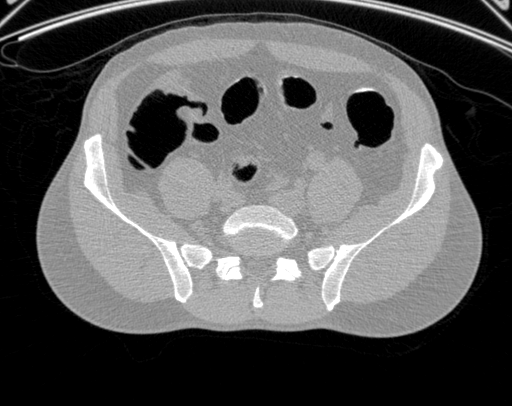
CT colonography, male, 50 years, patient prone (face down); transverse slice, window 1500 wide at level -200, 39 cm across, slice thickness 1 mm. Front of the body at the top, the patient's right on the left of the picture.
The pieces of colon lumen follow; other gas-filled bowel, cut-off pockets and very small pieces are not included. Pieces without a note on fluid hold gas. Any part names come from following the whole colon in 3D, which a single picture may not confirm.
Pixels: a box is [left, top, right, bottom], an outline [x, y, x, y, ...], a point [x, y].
The slice lies about 4 cm below the top of the iliac crests. The open lumen of the colon shows in 4 places.
| Part | Side | Place | Width | Content |
| --- | --- | --- | --- | --- |
| cecum | on the patient's right | outline [155, 92, 157, 97, 160, 92, 165, 96, 185, 98, 190, 103, 202, 103, 206, 108, 204, 112, 199, 104, 183, 104, 174, 110, 176, 117, 185, 126, 183, 139, 153, 167, 131, 148, 127, 132, 137, 131, 131, 124, 134, 113] | 3.4 cm | gas |
| sigmoid colon | near the midline | [222, 78, 257, 123] | 2.5 cm | gas |
| sigmoid colon | on the patient's left | [284, 78, 314, 107] | 2.0 cm | gas |
| sigmoid colon near the descending colon | on the patient's left | [347, 88, 393, 146] | 2.9 cm | fluid fills about 5%, contrast-tagged, about 430 HU, up to 5 mm deep, fluid at [355, 88, 371, 93] |
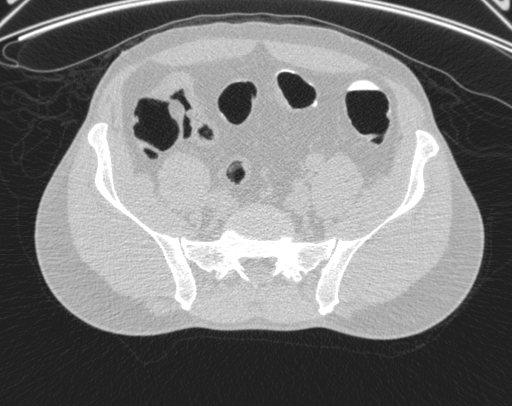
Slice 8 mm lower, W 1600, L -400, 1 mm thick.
5 separate pieces of colon lumen.
| Part | Side | Place | Width | Content |
| --- | --- | --- | --- | --- |
| cecum | on the patient's right | [134, 99, 177, 149] | 2.5 cm | gas |
| cecum | on the patient's right | [173, 91, 189, 109] | 0.4 cm | gas |
| sigmoid colon | near the midline | [219, 82, 255, 123] | 2.2 cm | gas |
| sigmoid colon | on the patient's left | [278, 73, 314, 107] | 1.9 cm | gas, with bright residue at its wall |
| sigmoid colon near the descending colon | on the patient's left | [346, 81, 388, 133] | 2.9 cm | about 15% fluid, tagged (650 HU), up to 9 mm deep, fluid at [348, 81, 378, 92] |
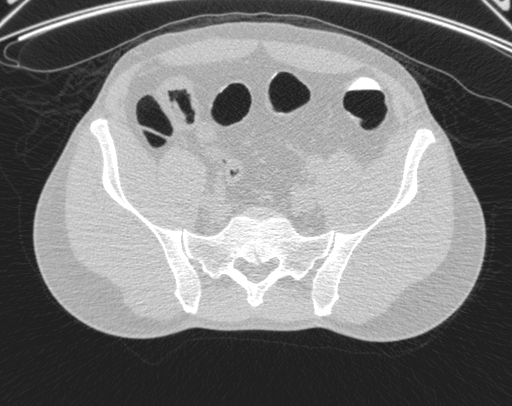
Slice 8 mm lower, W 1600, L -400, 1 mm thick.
The open lumen of the colon shows in 6 places.
| Part | Side | Place | Width | Content |
| --- | --- | --- | --- | --- |
| cecum | on the patient's right | outline [147, 96, 156, 103, 160, 111, 168, 121, 171, 128, 169, 134, 165, 134, 153, 127, 142, 124, 139, 121, 137, 112, 138, 103, 142, 100, 142, 98] | 1.7 cm | gas |
| cecum | on the patient's right | [145, 132, 164, 146] | 0.7 cm | gas |
| cecum | on the patient's right | [176, 93, 193, 114] | 0.8 cm | gas |
| sigmoid colon | near the midline | [212, 84, 250, 124] | 2.4 cm | gas |
| sigmoid colon | near the midline | [270, 73, 308, 111] | 2.5 cm | gas |
| sigmoid colon near the descending colon | on the patient's left | [344, 78, 386, 128] | 2.8 cm | 25% of it is fluid, tagged bright, near 660 HU, up to 11 mm deep, fluid at [347, 78, 380, 92] |